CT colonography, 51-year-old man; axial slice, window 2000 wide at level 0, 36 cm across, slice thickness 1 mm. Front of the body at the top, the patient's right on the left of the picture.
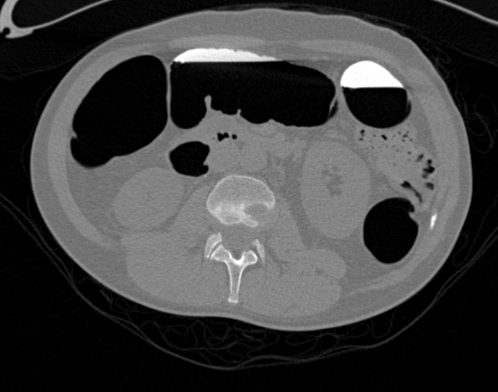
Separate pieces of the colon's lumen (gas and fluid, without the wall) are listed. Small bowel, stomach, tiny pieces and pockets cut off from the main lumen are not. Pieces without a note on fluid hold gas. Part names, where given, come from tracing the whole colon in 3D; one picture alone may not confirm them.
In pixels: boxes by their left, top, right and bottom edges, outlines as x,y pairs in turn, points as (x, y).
The fluid lies against the front wall of the bowel, so the patient is prone (face down).
Level: about 5 cm above the top of the iliac crests. Colon lumen: 4 pieces.
1. Ascending colon near the hepatic flexure, on the patient's right: (l=71, t=56, r=166, b=166); 5.8 cm wide.
2. Transverse colon, across the midline: (l=171, t=48, r=336, b=127); 4.5 cm wide; 10% of it is fluid, contrast-tagged, about 860 HU, up to 12 mm deep, fluid at (l=175, t=48, r=276, b=63).
3. Transverse colon, on the patient's left: (l=343, t=60, r=409, b=127); 4.1 cm wide; fluid fills about 40%, tagged (1070 HU), up to 23 mm deep, fluid at (l=343, t=60, r=402, b=90).
4. Descending colon, on the patient's left: (l=364, t=198, r=417, b=262); 3.7 cm wide.
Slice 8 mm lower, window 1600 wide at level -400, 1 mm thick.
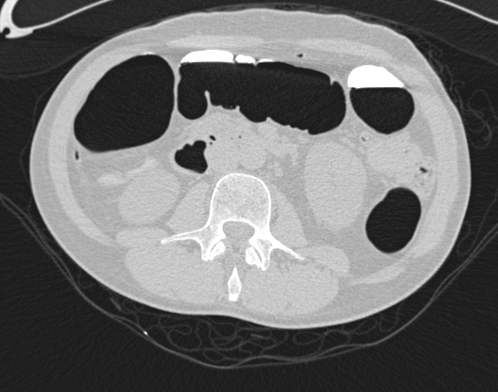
Colon lumen: 4 pieces.
1. Ascending colon, on the patient's right: (l=74, t=55, r=173, b=150); 5.8 cm wide.
2. Transverse colon, across the midline: (l=178, t=50, r=344, b=133); 4.3 cm wide; fluid fills about 10%, tagged (920 HU), up to 12 mm deep, fluid at (l=182, t=50, r=260, b=65).
3. Transverse colon, on the patient's left: (l=350, t=65, r=413, b=133); 3.9 cm wide; fluid fills about 30%, tagged (1110 HU), up to 18 mm deep, fluid at (l=350, t=65, r=403, b=89).
4. Descending colon, on the patient's left: (l=366, t=188, r=420, b=252); 3.4 cm wide.
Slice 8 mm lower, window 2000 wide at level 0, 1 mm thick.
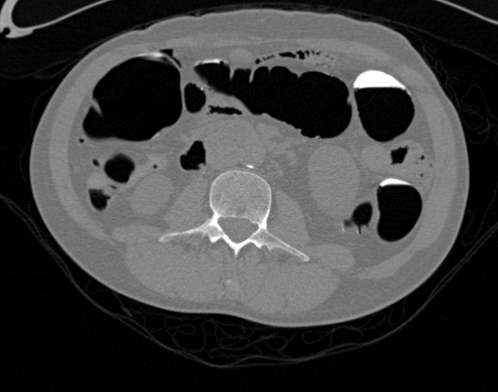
The open lumen of the colon shows in 7 places.
1. Ascending colon, on the patient's right: (l=83, t=53, r=181, b=140); 5.6 cm wide; under 5% fluid, contrast-tagged, about 350 HU, up to 5 mm deep, fluid at (l=138, t=53, r=161, b=59).
2. Cecum, on the patient's right: (l=105, t=156, r=133, b=181); 1.6 cm wide.
3. Transverse colon, on the patient's right: (l=185, t=84, r=204, b=111); 1.4 cm wide.
4. Transverse colon, on the patient's left: outline (211,59,220,60,228,68,230,80,236,70,249,70,249,83,260,67,269,72,274,67,284,67,297,78,307,72,334,77,346,87,349,121,336,135,309,136,300,127,265,111,254,113,235,95,209,84,197,71,201,61); 4.3 cm wide; under 5% fluid, tagged bright, near 470 HU, up to 4 mm deep, fluid at (l=201, t=59, r=220, b=64).
5. Descending colon, on the patient's left: (l=353, t=204, r=370, b=225); 1.2 cm wide.
6. Transverse colon, on the patient's left: (l=354, t=70, r=413, b=141); 3.9 cm wide; about 25% fluid, contrast-tagged, about 1120 HU, up to 15 mm deep, fluid at (l=354, t=70, r=405, b=90).
7. Descending colon, on the patient's left: (l=377, t=179, r=421, b=240); 3.0 cm wide; about 10% fluid, tagged (940 HU), up to 7 mm deep, fluid at (l=380, t=179, r=410, b=187).